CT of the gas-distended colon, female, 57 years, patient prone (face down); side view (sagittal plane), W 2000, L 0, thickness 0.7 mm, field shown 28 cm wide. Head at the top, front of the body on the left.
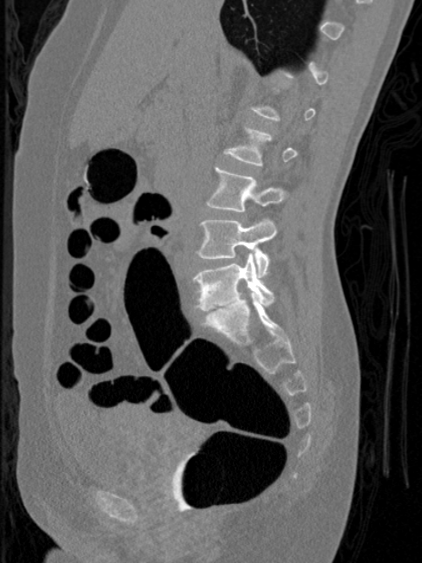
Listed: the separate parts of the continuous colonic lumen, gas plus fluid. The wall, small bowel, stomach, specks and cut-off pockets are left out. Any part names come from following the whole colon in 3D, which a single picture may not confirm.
Pixels: a box is [left, top, right, bottom], an outline [x, y, x, y, ...], a point [x, y].
The plane lies 2 cm right of the midline. Colon lumen: 4 pieces.
Transverse colon at [84, 149, 135, 202]: 3.2 cm wide, under 5% fluid, tagged (280 HU), up to 4 mm deep, fluid at [84, 172, 89, 184]. Sigmoid colon at outline [148, 248, 155, 248, 168, 264, 178, 307, 189, 330, 189, 336, 156, 370, 146, 360, 125, 305, 129, 267, 135, 255]: 3.6 cm wide, gas-filled, no fluid. Rectosigmoid region at outline [198, 338, 223, 352, 227, 370, 237, 363, 248, 365, 275, 391, 289, 422, 283, 437, 242, 430, 220, 418, 201, 421, 183, 411, 165, 374]: 4.1 cm wide, no fluid. Rectum at [184, 432, 285, 508]: 4.7 cm wide, gas, with bright residue at its wall.